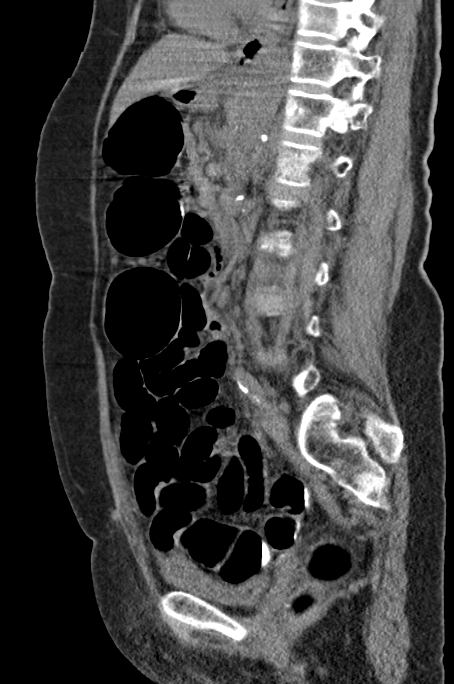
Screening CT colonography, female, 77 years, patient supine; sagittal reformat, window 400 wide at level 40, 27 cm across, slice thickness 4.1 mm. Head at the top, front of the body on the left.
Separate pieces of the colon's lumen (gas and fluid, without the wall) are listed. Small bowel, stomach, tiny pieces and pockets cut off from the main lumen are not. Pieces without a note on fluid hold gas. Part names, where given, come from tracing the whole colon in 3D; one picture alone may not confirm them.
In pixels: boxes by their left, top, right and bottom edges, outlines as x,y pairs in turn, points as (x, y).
The plane lies 2 cm left of the midline. 8 separate pieces of colon lumen.
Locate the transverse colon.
(l=104, t=98, r=181, b=174), 3.8 cm wide; (l=106, t=269, r=178, b=357), 4.2 cm wide; (l=108, t=179, r=180, b=254), 3.6 cm wide.
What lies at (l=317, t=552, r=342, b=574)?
Rectum, 1.2 cm wide.
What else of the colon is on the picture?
Sigmoid colon, outline (203,522,231,530,223,548,215,557,213,563,210,564,194,556,187,541,190,532,197,524), 2.0 cm wide.
Sigmoid colon, outline (246,532,251,532,260,543,264,543,267,547,268,559,263,568,256,566,254,571,242,579,231,581,226,577,225,572,232,563,239,542), 1.8 cm wide, fluid fills about 15%, tagged (600 HU), up to 7 mm deep, fluid at (l=257, t=543, r=268, b=568).
Sigmoid colon, (l=267, t=519, r=291, b=546), 1.3 cm wide.
Sigmoid colon, (l=272, t=479, r=308, b=510), 1.3 cm wide, 10% of it is fluid, contrast-tagged, about 230 HU, up to 5 mm deep, fluid at (l=301, t=490, r=308, b=504).